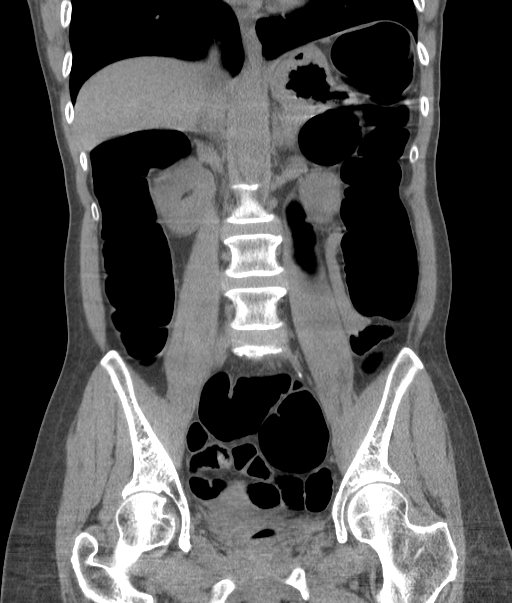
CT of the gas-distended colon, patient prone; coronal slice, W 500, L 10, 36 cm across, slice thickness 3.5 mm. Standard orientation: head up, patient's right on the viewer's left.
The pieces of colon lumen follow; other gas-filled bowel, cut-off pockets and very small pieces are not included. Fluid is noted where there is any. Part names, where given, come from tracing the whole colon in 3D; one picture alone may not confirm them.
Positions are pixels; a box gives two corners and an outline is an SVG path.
Colon lumen: 8 pieces.
Colon, on the patient's right, at outline M160 132L173 133L188 144L170 162L149 165L145 174H138L146 183L154 214L151 222L159 226L169 256L172 306L167 322L147 329L166 331L162 346L157 351L133 355L123 339L127 332L115 322L117 307L107 293V241L103 237V210L95 191L91 154L95 149Z: 4.5 cm wide. Colon, near the midline, at outline M220 374L228 382V402L241 379L262 382L284 377L289 379V384L268 405L255 430L223 439L216 436L200 417L203 391L207 383Z: 2.6 cm wide. Colon at x1=260 y1=393 x2=327 y2=470: 4.0 cm wide. Colon, on the patient's left, at outline M295 209L299 210V213L302 217L301 221L308 225L307 232L309 234V242L308 245L305 246L300 244V233L297 231V228L294 223V218L292 216V212Z: 0.8 cm wide. Colon, on the patient's left, at x1=300 y1=110 x2=358 y2=162: 3.0 cm wide. Colon, on the patient's left, at x1=332 y1=24 x2=407 y2=79: 3.2 cm wide. Colon, on the patient's left, at x1=342 y1=108 x2=415 y2=318: 4.8 cm wide. Colon, on the patient's left, at outline M411 65L409 72V80L404 87L399 90L395 95L387 99H378L375 96V93L378 92L381 87V82L388 79L394 74L401 72L405 67Z: 1.2 cm wide.